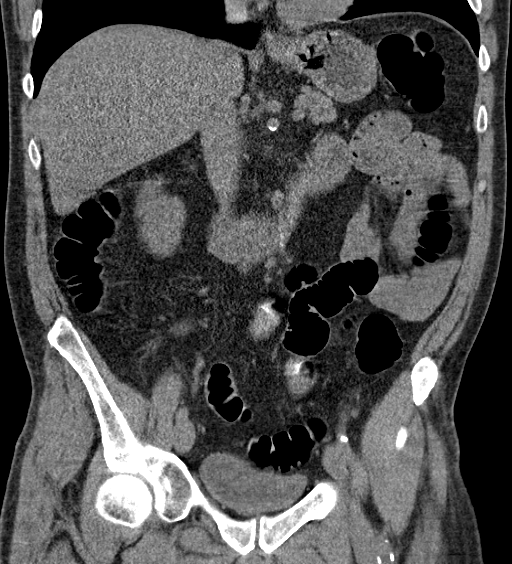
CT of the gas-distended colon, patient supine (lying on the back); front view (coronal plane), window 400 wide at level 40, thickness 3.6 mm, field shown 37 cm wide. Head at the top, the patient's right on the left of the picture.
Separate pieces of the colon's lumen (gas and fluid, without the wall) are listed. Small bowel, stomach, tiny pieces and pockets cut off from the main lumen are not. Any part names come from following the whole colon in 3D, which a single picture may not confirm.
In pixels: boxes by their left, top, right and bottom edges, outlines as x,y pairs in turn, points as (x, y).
Colon lumen: 9 pieces.
Hepatic flexure running into the ascending colon, on the patient's right, at outline (90,202,99,206,110,221,110,226,99,242,91,247,95,253,91,256,91,261,95,266,93,279,97,298,93,306,83,307,79,298,90,290,73,289,89,283,91,279,72,282,86,274,79,271,62,276,58,264,63,260,56,256,56,248,62,240,82,246,89,245,67,234,64,223,72,215,86,222,80,209,83,204): 2.0 cm wide, no fluid. Sigmoid colon, on the patient's right, at (l=209, t=390, r=230, b=403): 0.8 cm wide, no fluid. Sigmoid colon, on the patient's right, at (l=210, t=365, r=229, b=385): 0.7 cm wide, gas only. Sigmoid colon, near the midline, at outline (236,398,238,398,241,406,237,415,232,420,229,420,221,413,220,408,228,405): 1.1 cm wide, gas-filled, no fluid. Sigmoid colon, near the midline, at (l=256, t=437, r=270, b=460): 0.9 cm wide, gas only. Sigmoid colon, near the midline, at outline (296,426,304,428,311,444,302,460,300,457,297,457,294,460,294,464,290,461,287,468,283,469,279,461,276,460,274,464,271,459,272,456,277,453,274,436,285,433,288,442,292,445,294,439,290,430): 1.4 cm wide, gas only. Junction of the sigmoid and descending colon, on the patient's left, at (l=356, t=316, r=400, b=372): 2.7 cm wide, no fluid. Descending colon running into the left colic (splenic) flexure, on the patient's left, at outline (390,36,408,39,411,42,410,52,415,56,419,54,422,60,428,54,439,58,441,97,435,107,428,110,417,108,413,102,418,98,410,96,417,93,418,89,403,93,384,72,378,50,381,43): 2.6 cm wide, gas only. Descending colon, on the patient's left, at (l=421, t=221, r=448, b=251): 1.7 cm wide, no fluid.